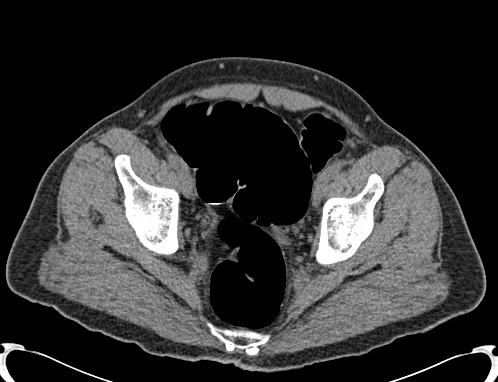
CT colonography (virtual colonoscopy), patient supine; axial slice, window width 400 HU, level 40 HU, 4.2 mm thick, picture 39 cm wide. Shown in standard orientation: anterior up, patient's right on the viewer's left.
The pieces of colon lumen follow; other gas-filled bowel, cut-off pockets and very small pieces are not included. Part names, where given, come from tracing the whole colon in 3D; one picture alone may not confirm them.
Boxes give (left top right bottom), outlines (x y x y ...) and points (x y), in pixels.
Height: about 11 cm below the iliac crests. 3 separate pieces of colon lumen.
1. Colonic loop, across the midline: (163 102 310 224); 5.5 cm wide; gas only.
2. Colonic loop, near the midline: (212 223 284 326); 3.3 cm wide; no fluid.
3. Colonic loop, on the patient's left: outline (316 115 340 129 342 136 335 138 335 141 340 144 339 149 334 151 324 161 323 165 315 171 314 164 303 145 305 140 303 131 308 132 310 130 305 122 309 117); 2.5 cm wide; no fluid.
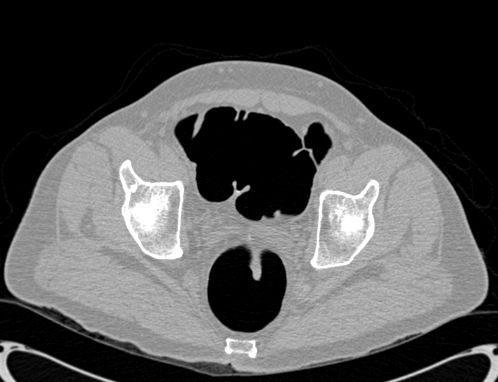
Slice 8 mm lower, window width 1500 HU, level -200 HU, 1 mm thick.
The open lumen of the colon shows in 3 places.
1. Colonic loop, across the midline: (175 107 315 219); 5.3 cm wide; no fluid.
2. Colonic loop, near the midline: (208 247 285 331); 4.2 cm wide; gas only.
3. Colonic loop, on the patient's left: outline (314 123 318 123 321 125 323 132 330 141 330 146 318 163 314 156 313 149 311 147 305 146 305 136 308 133 309 127); 1.6 cm wide; gas-filled, no fluid.
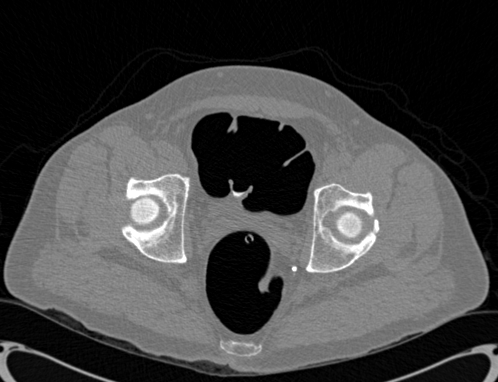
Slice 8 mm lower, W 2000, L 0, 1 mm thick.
The open lumen of the colon shows in 2 places.
1. Colonic loop, across the midline: (192 113 314 214); 4.6 cm wide; gas-filled; some tagged residue lies along the wall.
2. Colonic loop, near the midline: (206 232 282 333); 4.2 cm wide; filled with gas.